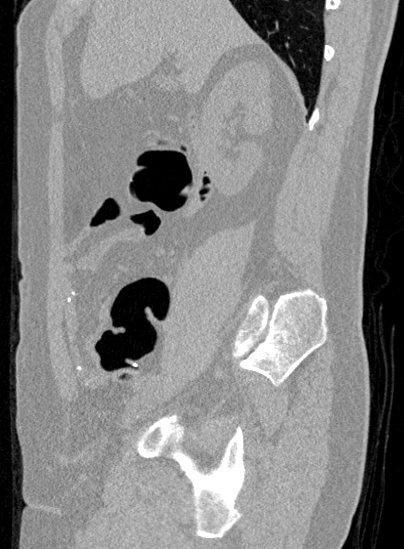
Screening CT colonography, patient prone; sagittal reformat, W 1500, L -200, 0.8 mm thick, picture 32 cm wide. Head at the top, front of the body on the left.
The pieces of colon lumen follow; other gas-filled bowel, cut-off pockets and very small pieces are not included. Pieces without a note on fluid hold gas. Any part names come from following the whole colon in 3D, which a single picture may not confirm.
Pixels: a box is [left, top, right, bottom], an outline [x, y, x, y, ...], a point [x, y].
The plane lies 6 cm right of the midline. Colon lumen: 2 pieces.
1. Sigmoid colon: outline [148, 278, 161, 282, 168, 293, 168, 305, 162, 319, 156, 317, 150, 306, 143, 308, 145, 318, 155, 332, 152, 349, 137, 359, 125, 357, 123, 362, 129, 366, 107, 370, 101, 364, 96, 344, 106, 331, 114, 335, 126, 331, 123, 326, 113, 325, 113, 304, 124, 287]; 2.5 cm wide.
2. Transverse colon: [130, 151, 191, 210]; 3.3 cm wide.